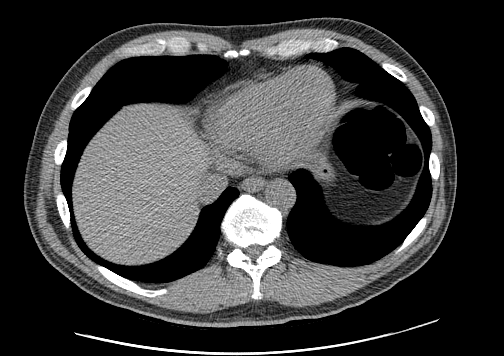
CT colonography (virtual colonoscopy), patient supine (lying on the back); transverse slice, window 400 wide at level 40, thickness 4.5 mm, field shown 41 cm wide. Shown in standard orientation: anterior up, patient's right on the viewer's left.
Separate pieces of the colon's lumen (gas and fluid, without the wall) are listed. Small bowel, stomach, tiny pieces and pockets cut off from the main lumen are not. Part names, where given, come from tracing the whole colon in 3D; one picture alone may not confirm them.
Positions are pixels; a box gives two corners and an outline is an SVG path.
The slice lies about 21 cm above the top of the iliac crests. Colon lumen: 2 pieces.
1. Loop of colon, on the patient's left: x1=336 y1=109 x2=404 y2=187; 4.1 cm wide; no fluid.
2. Loop of colon, on the patient's left: x1=391 y1=146 x2=420 y2=174; 2.1 cm wide; gas-filled, no fluid.